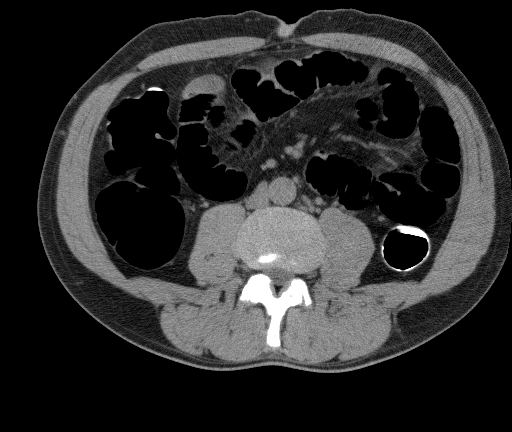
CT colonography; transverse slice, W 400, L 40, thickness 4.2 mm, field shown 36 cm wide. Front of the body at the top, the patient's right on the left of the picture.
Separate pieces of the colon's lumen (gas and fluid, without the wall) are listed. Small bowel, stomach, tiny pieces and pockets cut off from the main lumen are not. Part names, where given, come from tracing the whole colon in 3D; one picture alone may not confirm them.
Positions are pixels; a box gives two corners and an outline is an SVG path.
Patient prone: fluid settles along the anterior wall.
Level: about 3 cm above the iliac crests. 5 separate pieces of colon lumen.
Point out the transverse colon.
On the patient's right, x1=106 y1=154 x2=126 y2=172, 1.0 cm wide, gas only; on the patient's right, x1=110 y1=92 x2=174 y2=162, 3.0 cm wide, gas only.
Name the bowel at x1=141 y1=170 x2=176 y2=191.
Cecum-ascending junction, 1.4 cm wide, gas-filled, no fluid.
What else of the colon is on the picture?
Ascending colon, on the patient's right, x1=96 y1=184 x2=183 y2=264, 4.3 cm wide, filled with gas.
Descending colon, on the patient's left, x1=385 y1=229 x2=426 y2=268, 2.6 cm wide, fluid fills about 15%, tagged bright, near 950 HU, up to 8 mm deep, fluid at x1=394 y1=229 x2=426 y2=239.
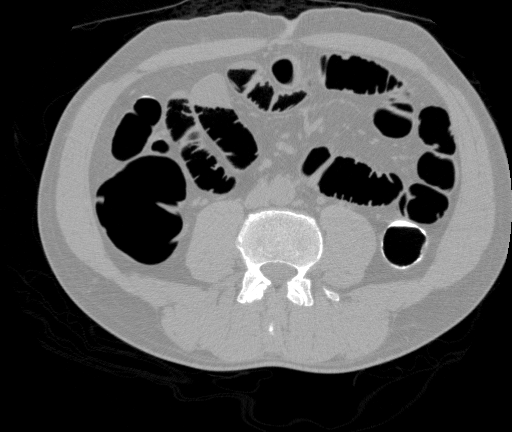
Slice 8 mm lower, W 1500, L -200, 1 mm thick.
4 separate pieces of colon lumen.
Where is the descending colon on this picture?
On the patient's left, x1=384 y1=221 x2=424 y2=264, 2.6 cm wide, about 15% fluid, tagged bright, near 1210 HU, up to 6 mm deep, fluid at x1=389 y1=221 x2=416 y2=229.
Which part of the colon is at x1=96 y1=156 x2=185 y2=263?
Ascending colon near the cecum, 4.0 cm wide, gas-filled, no fluid.
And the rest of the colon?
Transverse colon, on the patient's right, outline M140 99L156 101L160 107L159 117L155 123L150 125V132L141 149L128 158L119 159L112 151L115 133L125 115L137 114L134 106Z, 2.2 cm wide, gas-filled, no fluid.
Transverse colon, on the patient's right, x1=152 y1=141 x2=167 y2=151, 0.7 cm wide, no fluid.
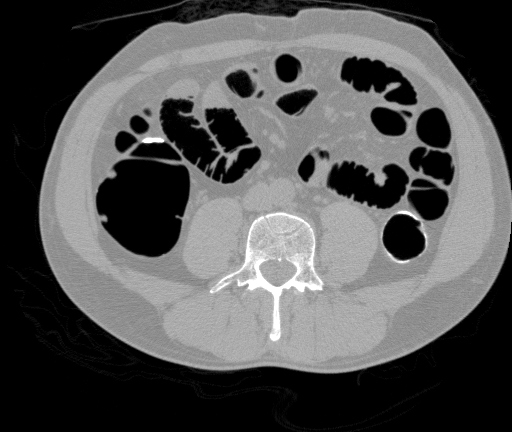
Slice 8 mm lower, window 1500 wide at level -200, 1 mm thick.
5 separate pieces of colon lumen.
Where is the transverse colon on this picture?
On the patient's right, x1=116 y1=132 x2=135 y2=151, 1.1 cm wide, filled with gas; on the patient's right, x1=131 y1=116 x2=147 y2=132, 1.0 cm wide, filled with gas.
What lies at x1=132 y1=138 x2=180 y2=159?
Cecum-ascending junction, 1.4 cm wide, 20% of it is fluid, contrast-tagged, about 1980 HU, up to 5 mm deep, fluid at x1=143 y1=138 x2=163 y2=144.
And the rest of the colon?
Ascending colon near the cecum, on the patient's right, x1=97 y1=160 x2=188 y2=256, 5.0 cm wide, filled with gas.
Descending colon, on the patient's left, x1=383 y1=210 x2=423 y2=258, 2.5 cm wide, 10% of it is fluid, contrast-tagged, about 550 HU, fluid at x1=395 y1=210 x2=417 y2=221.